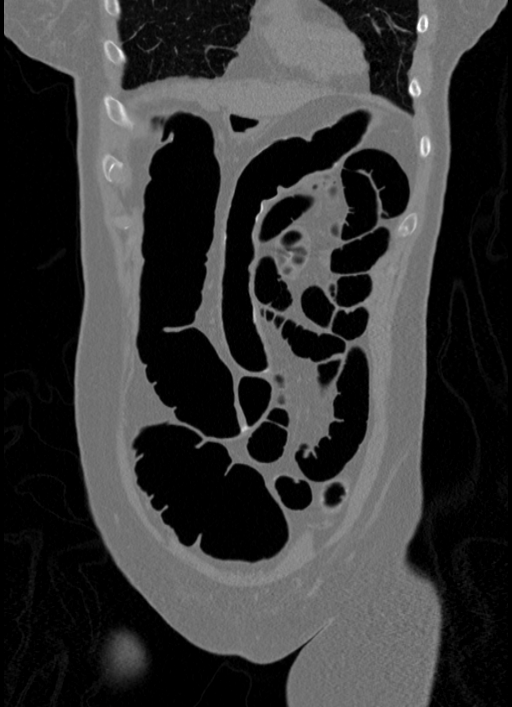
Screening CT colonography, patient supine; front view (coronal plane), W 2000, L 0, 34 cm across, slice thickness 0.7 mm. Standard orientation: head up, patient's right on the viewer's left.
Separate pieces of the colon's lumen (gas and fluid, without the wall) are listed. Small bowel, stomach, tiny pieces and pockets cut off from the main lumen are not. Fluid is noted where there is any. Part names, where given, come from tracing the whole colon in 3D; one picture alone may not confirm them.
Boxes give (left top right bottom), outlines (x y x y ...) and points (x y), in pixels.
Colon lumen: 5 pieces.
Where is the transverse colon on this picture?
On the patient's right, outline (182 113 200 118 209 126 219 183 212 238 204 254 200 303 192 322 166 325 161 330 201 332 229 371 239 431 227 437 206 435 176 416 177 406 165 404 156 392 157 381 148 379 148 364 142 361 137 344 145 263 145 193 152 180 150 165 156 152 174 139 172 130 162 139 165 124), 4.7 cm wide; near the midline, outline (357 112 366 113 367 122 352 147 329 167 306 173 287 187 279 183 272 197 259 202 250 232 253 253 247 265 247 292 251 320 266 366 260 370 247 369 232 355 222 316 227 221 238 180 252 159 279 140 300 138 311 142 316 132 331 129), 2.9 cm wide, gas, with bright residue at its wall; near the midline, (239 377 270 424), 2.1 cm wide.
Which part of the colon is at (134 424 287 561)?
Cecum near the ascending colon, 5.3 cm wide.
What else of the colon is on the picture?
Sigmoid-descending junction, on the patient's left, (326 484 343 504), 0.9 cm wide.